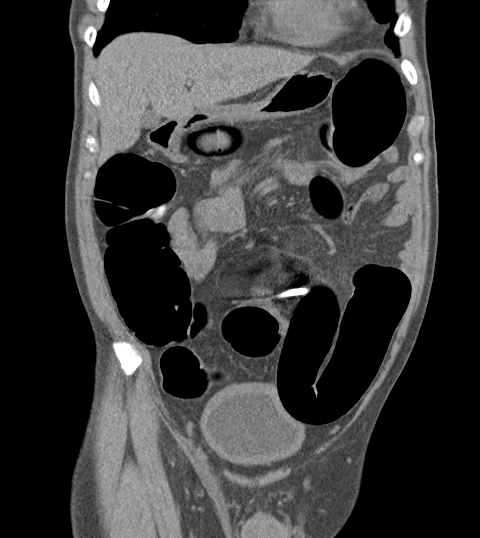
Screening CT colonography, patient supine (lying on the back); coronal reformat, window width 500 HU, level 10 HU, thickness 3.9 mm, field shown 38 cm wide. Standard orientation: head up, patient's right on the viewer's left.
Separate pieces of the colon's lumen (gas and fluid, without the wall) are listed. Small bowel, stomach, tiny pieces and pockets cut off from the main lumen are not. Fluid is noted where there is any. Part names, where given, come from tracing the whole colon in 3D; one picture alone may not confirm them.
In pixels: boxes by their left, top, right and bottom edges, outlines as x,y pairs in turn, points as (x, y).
10 separate pieces of colon lumen.
1. Colonic loop, on the patient's right: (l=96, t=154, r=174, b=211); 3.9 cm wide.
2. Colonic loop, on the patient's right: outline (99,203,103,203,117,209,123,214,125,219,117,223,108,223,104,220,98,211,97,205); 1.3 cm wide.
3. Colonic loop, on the patient's right: (l=105, t=220, r=190, b=343); 5.1 cm wide.
4. Colonic loop, on the patient's right: (l=161, t=347, r=203, b=396); 2.8 cm wide.
5. Colonic loop, near the midline: (l=192, t=128, r=234, b=154); 2.1 cm wide; fluid fills about 75%, near 120 HU, fluid at (l=192, t=129, r=234, b=152).
6. Colonic loop, on the patient's right: (l=195, t=309, r=202, b=325); 0.6 cm wide.
7. Colonic loop, near the midline: (l=223, t=308, r=277, b=355); 3.5 cm wide.
8. Colonic loop, on the patient's left: outline (370,265,392,268,406,278,409,295,404,310,376,371,356,401,331,419,303,420,287,409,278,387,280,359,292,320,308,297,324,292,332,298,335,327,308,386,316,400,318,382,335,353,348,305,361,288,355,282,356,275); 4.0 cm wide.
9. Colonic loop, on the patient's left: (l=312, t=179, r=340, b=213); 1.9 cm wide.
10. Colonic loop, on the patient's left: (l=333, t=61, r=404, b=164); 5.6 cm wide.